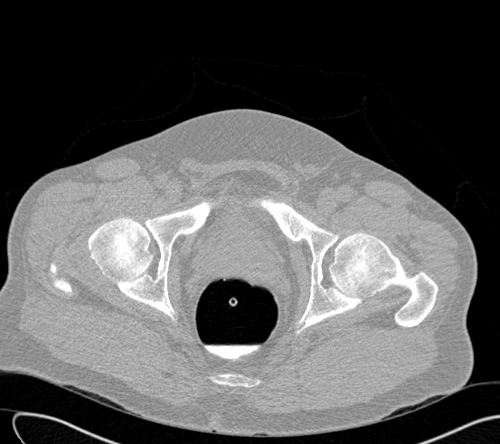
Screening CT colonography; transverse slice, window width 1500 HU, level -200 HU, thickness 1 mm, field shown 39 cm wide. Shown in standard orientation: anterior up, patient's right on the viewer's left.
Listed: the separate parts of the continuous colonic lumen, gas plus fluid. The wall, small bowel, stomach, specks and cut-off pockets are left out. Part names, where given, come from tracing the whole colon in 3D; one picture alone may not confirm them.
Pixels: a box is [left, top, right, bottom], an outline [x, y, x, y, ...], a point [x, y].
The fluid lies against the back wall of the bowel, so the patient is supine.
Level: about 15 cm below the top of the iliac crests. The open lumen of the colon shows in one place.
Rectum, near the midline, at [196, 280, 277, 358]: 5.7 cm wide, about 15% fluid, contrast-tagged, about 1020 HU, up to 13 mm deep, fluid at [205, 343, 260, 358].